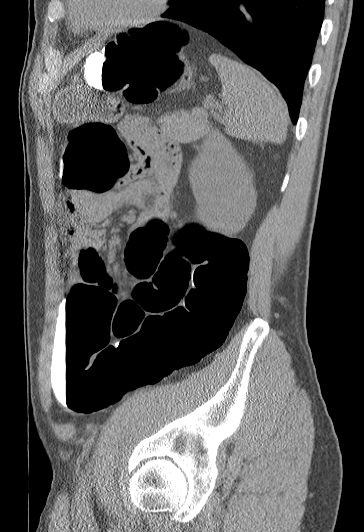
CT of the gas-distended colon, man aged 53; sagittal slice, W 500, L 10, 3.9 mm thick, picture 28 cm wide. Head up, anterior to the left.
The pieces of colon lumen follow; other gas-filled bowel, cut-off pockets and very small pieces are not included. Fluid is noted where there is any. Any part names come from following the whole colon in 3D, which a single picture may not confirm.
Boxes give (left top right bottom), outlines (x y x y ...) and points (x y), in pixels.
The fluid lies against the front wall of the bowel, so the patient is prone (lying on the front).
The plane lies 7 cm left of the midline. The open lumen of the colon shows in 3 places.
| Part | Place | Width | Content |
| --- | --- | --- | --- |
| colon | outline (191 228 239 240 247 254 245 291 221 344 194 362 174 367 156 382 125 390 118 399 100 408 84 411 63 406 51 381 62 301 79 284 94 286 115 298 108 341 88 355 82 369 87 371 104 350 110 346 117 349 122 341 137 335 148 317 163 317 180 307 191 312 186 298 197 289 195 271 210 262 208 258 193 261 181 246 179 237) | 4.2 cm | 5% of it is fluid, contrast-tagged, about 920 HU, up to 14 mm deep, fluid at (51 299 68 406) |
| colon | (58 124 128 190) | 4.2 cm | under 5% fluid, up to 8 mm deep, fluid at (58 159 67 172) |
| colon | (85 23 181 101) | 4.0 cm | 15% of it is fluid, tagged bright, near 860 HU, up to 19 mm deep, fluid at (85 50 108 89) |